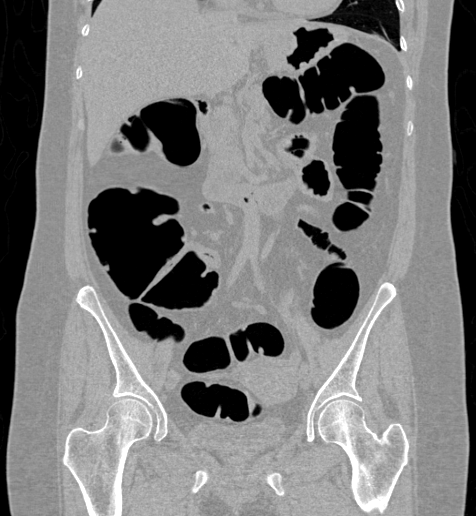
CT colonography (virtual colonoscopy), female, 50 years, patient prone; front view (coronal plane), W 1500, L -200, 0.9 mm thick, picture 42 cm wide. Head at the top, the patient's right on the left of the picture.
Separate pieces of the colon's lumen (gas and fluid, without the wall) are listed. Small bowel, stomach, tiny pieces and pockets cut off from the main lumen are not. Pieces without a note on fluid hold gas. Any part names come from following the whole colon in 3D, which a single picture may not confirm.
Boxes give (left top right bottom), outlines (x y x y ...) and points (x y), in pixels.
13 separate pieces of colon lumen.
Ascending colon near the cecum, on the patient's right, at (88 188 183 298): 5.3 cm wide. Hepatic flexure, on the patient's right, at outline (176 99 187 100 195 109 194 125 199 140 199 153 187 165 170 161 162 142 146 125 148 138 143 149 133 146 121 130 124 125 132 125 130 117 139 118 141 110 152 104 166 102 182 106 182 102): 3.6 cm wide. Sigmoid colon, on the patient's right, at outline (134 303 153 310 157 319 169 319 173 324 179 326 183 331 182 338 179 340 176 339 171 334 160 339 153 338 145 329 139 330 136 328 129 312 130 305): 2.0 cm wide. Cecum, on the patient's right, at outline (189 252 193 252 205 266 199 275 201 278 213 271 217 274 217 284 202 304 167 308 142 300 147 292): 3.5 cm wide. Sigmoid colon, on the patient's right, at (181 381 248 420): 2.4 cm wide. Sigmoid colon, on the patient's right, at (183 337 229 371): 2.8 cm wide. Sigmoid colon, near the midline, at outline (256 323 266 323 277 329 283 341 283 347 280 353 267 355 264 354 264 349 259 345 257 352 253 348 250 340 246 338 247 353 241 360 235 355 230 336 236 335 239 330 244 331 249 325): 2.1 cm wide. Transverse colon, on the patient's left, at (263 76 304 123): 2.7 cm wide. Left colic (splenic) flexure, on the patient's left, at outline (343 44 356 46 371 56 381 68 383 82 375 89 361 92 349 85 350 95 343 101 338 95 336 98 339 103 334 108 328 108 322 96 320 102 323 109 311 112 306 105 299 76 312 67 319 76 318 62 325 56 330 59 331 52): 3.5 cm wide. Sigmoid-descending junction, on the patient's left, at (311 263 358 328): 3.9 cm wide. Descending colon near the left colic (splenic) flexure, on the patient's left, at (333 96 381 189): 4.0 cm wide. Descending colon, on the patient's left, at (333 202 367 230): 2.2 cm wide. Descending colon, on the patient's left, at (348 191 371 204): 1.0 cm wide.